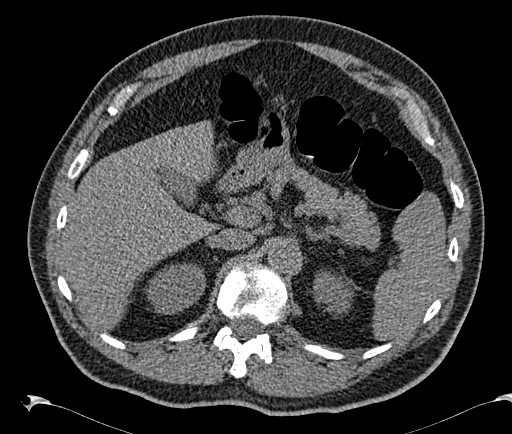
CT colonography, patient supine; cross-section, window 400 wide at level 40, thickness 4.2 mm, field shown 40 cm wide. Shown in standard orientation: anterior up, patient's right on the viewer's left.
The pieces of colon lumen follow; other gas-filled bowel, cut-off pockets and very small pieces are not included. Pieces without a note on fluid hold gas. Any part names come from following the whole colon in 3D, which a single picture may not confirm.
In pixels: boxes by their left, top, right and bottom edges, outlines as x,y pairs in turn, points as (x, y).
Level: about 12 cm above the top of the iliac crests. 4 separate pieces of colon lumen.
Transverse colon, near the midline, at (l=222, t=77, r=255, b=118): 2.2 cm wide. Transverse colon, near the midline, at (l=233, t=122, r=254, b=139): 1.2 cm wide. Splenic flexure running into the transverse colon, on the patient's left, at (l=297, t=98, r=361, b=170): 3.0 cm wide. Descending colon running into the splenic flexure, on the patient's left, at outline (369,130,387,141,388,146,381,152,381,159,396,149,405,156,406,162,411,163,419,177,417,194,402,206,390,206,373,200,367,193,369,185,367,183,363,187,355,180,354,167,363,138): 3.7 cm wide.